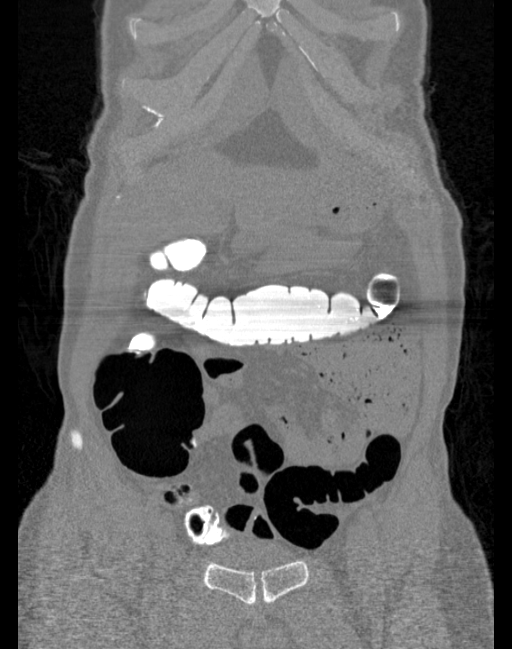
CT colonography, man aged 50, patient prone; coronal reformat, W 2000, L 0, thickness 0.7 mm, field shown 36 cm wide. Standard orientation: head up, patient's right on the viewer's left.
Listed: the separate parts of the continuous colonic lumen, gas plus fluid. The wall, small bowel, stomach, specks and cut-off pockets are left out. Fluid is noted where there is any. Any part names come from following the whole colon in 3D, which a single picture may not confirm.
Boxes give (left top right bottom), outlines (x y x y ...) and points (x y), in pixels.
4 separate pieces of colon lumen.
1. Cecum, on the patient's right: (94 333 203 476); 5.5 cm wide; 5% of it is fluid, tagged bright, near 1390 HU, fluid at (126 333 154 354).
2. Transverse colon, across the midline: outline (382 272 394 276 397 282 395 305 385 317 348 334 281 344 224 344 147 307 144 299 145 291 153 283 171 278 195 287 208 300 223 296 229 300 231 312 235 310 232 302 238 296 268 285 315 288 328 298 347 292 361 306 374 308 377 306 368 298 368 291 374 277); 4.1 cm wide; filled with fluid, tagged bright, near 1000 HU.
3. Transverse colon, on the patient's right: (150 239 206 270); 2.1 cm wide; filled with fluid, contrast-tagged, about 1630 HU.
4. Sigmoid colon, on the patient's left: outline (382 435 393 437 399 445 399 460 391 479 371 491 363 489 364 495 351 501 344 501 338 488 336 501 327 492 320 503 314 499 305 504 294 496 297 512 307 509 315 515 331 515 336 517 337 524 312 548 284 537 269 518 265 504 265 488 271 478 295 466 317 466 331 476 338 472 355 474 362 464 369 464 368 446); 2.4 cm wide.